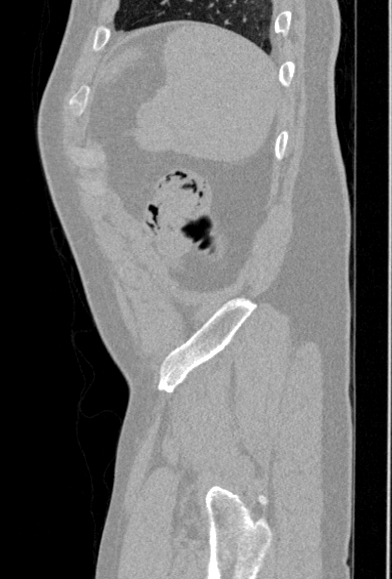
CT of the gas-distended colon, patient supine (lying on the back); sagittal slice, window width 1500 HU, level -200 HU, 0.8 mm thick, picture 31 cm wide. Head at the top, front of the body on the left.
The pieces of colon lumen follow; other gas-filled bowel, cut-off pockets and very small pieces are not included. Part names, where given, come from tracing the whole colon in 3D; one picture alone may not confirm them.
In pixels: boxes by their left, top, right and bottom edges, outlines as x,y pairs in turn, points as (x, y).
The plane lies 12 cm left of the midline. Colon lumen: one piece.
1. Descending colon: outline (203,218,208,222,209,225,204,231,204,233,206,233,205,235,195,241,194,238,187,234,187,232,183,229,187,225,192,223,194,224); 1.2 cm wide; no fluid.